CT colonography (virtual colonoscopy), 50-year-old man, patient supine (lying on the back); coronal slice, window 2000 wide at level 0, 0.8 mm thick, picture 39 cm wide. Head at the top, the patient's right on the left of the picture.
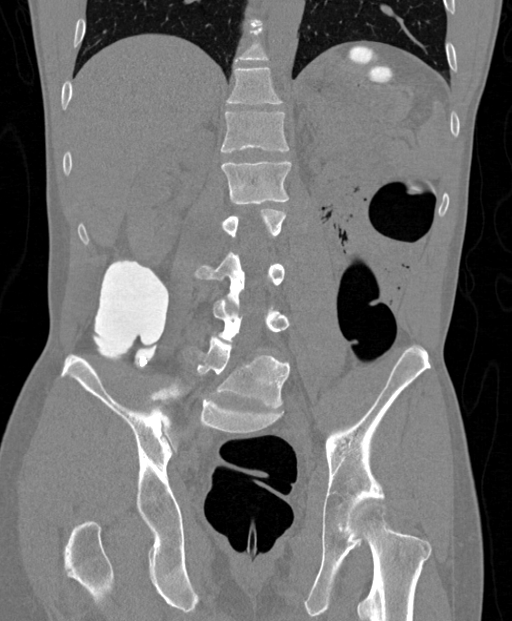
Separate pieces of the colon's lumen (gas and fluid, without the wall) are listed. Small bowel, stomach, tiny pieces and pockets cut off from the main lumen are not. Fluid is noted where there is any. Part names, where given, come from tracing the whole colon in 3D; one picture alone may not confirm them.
In pixels: boxes by their left, top, right and bottom edges, outlines as x,y pairs in turn, points as (x, y).
Colon lumen: 4 pieces.
Cecum, on the patient's right, at (l=93, t=261, r=167, b=358): 5.1 cm wide, filled with fluid, tagged (840 HU). Rectum near the sigmoid colon, near the midline, at (l=204, t=436, r=296, b=553): 3.9 cm wide. Descending colon, on the patient's left, at (l=337, t=264, r=395, b=359): 3.2 cm wide. Descending colon, on the patient's left, at (l=369, t=183, r=435, b=241): 3.6 cm wide.